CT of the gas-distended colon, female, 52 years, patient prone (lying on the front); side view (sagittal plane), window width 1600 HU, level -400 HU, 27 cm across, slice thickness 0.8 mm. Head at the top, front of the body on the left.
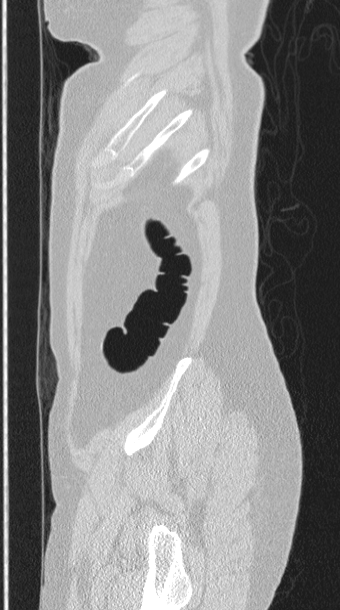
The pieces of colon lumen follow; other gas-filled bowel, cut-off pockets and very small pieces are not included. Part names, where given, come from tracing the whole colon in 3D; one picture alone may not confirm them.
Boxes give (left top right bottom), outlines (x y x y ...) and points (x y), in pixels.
The plane lies 13 cm left of the midline. Colon lumen: one piece.
1. Transverse colon: outline (152 221 165 229 165 239 174 239 173 246 180 250 174 254 188 258 189 273 180 275 185 279 181 284 186 287 185 298 173 321 161 323 167 329 157 338 154 352 134 370 122 372 109 363 104 342 108 332 115 328 126 335 127 315 139 297 146 291 158 291 158 275 165 272 160 270 163 258 153 250 146 233 147 224); 2.8 cm wide; no fluid.